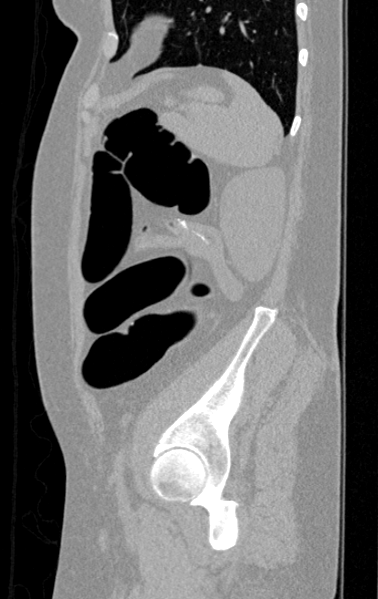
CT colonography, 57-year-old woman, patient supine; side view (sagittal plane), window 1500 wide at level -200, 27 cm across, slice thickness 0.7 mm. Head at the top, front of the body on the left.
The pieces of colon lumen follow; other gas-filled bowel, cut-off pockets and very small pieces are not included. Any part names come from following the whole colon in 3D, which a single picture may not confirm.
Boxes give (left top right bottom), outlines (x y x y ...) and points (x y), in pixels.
The plane lies 8 cm left of the midline. Colon lumen: 5 pieces.
| Part | Place | Width | Content |
| --- | --- | --- | --- |
| transverse colon near the splenic flexure | (82 152 131 281) | 3.0 cm | gas only |
| sigmoid-descending junction | outline (176 312 191 314 192 326 148 369 132 379 104 388 86 381 83 364 96 340 112 333 127 335 135 321 148 314 166 316) | 3.6 cm | filled with gas |
| sigmoid colon | outline (165 257 178 259 184 267 181 279 169 295 131 313 112 329 95 332 89 328 84 316 85 303 96 289 130 267) | 3.1 cm | filled with gas |
| descending colon running into the splenic flexure | outline (140 109 156 115 154 124 160 126 158 132 165 130 173 135 171 146 179 142 188 149 188 164 199 159 205 165 208 201 199 212 187 214 177 204 152 202 124 173 133 153 129 151 122 160 105 147 108 125) | 4.1 cm | gas only |
| descending colon | (192 285 208 295) | 0.8 cm | gas only |